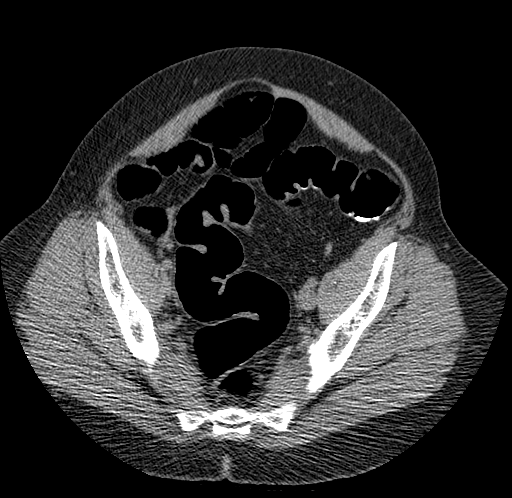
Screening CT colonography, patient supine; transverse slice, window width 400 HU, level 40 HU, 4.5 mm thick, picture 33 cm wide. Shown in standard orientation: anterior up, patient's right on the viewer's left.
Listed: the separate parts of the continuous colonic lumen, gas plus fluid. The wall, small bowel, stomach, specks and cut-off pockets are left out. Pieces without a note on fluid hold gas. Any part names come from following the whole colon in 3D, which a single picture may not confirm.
Pixels: a box is [left, top, right, bottom], an outline [x, y, x, y, ...], a point [x, y].
The slice lies about 7 cm below the iliac crests. 3 separate pieces of colon lumen.
Colon, near the midline, at outline [215, 177, 252, 193, 251, 212, 243, 221, 233, 219, 223, 199, 217, 201, 220, 219, 196, 205, 199, 224, 227, 231, 242, 254, 223, 277, 209, 276, 219, 284, 215, 294, 221, 297, 234, 276, 252, 273, 282, 291, 287, 313, 274, 337, 213, 376, 197, 348, 199, 332, 262, 319, 255, 310, 241, 309, 203, 320, 187, 309, 176, 285, 179, 249, 209, 253, 203, 242, 179, 240, 178, 217]: 2.7 cm wide. Colon, near the midline, at [227, 373, 247, 388]: 0.6 cm wide. Colon, on the patient's left, at outline [309, 148, 321, 148, 330, 153, 333, 161, 329, 173, 332, 176, 339, 163, 354, 167, 355, 175, 346, 190, 349, 196, 355, 192, 360, 177, 363, 183, 371, 182, 374, 172, 386, 179, 391, 191, 394, 187, 393, 198, 378, 218, 356, 219, 343, 207, 338, 191, 327, 192, 320, 184, 315, 184, 311, 176, 306, 178, 304, 186, 297, 180, 292, 181, 291, 186, 296, 191, 285, 189, 275, 194, 269, 189, 265, 178, 274, 162, 285, 153, 296, 156, 300, 150]: 2.2 cm wide, a little fluid, contrast-tagged, about 720 HU, fluid at [348, 209, 371, 221].
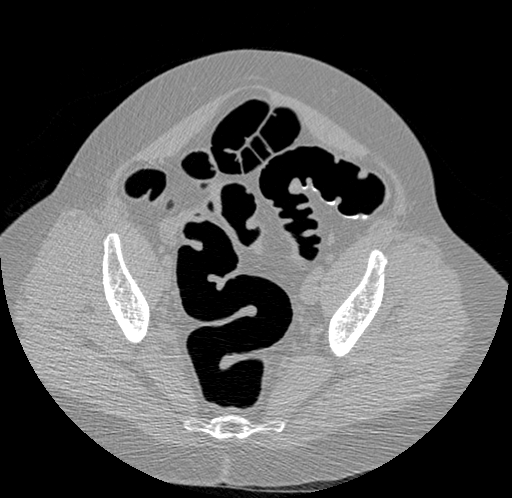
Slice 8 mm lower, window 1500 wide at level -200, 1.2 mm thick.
3 separate pieces of colon lumen.
Colon, near the midline, at outline [205, 221, 224, 232, 237, 258, 235, 267, 222, 276, 206, 275, 217, 291, 237, 276, 259, 277, 279, 287, 290, 304, 290, 322, 276, 341, 246, 351, 226, 352, 218, 361, 222, 372, 241, 361, 261, 363, 260, 389, 248, 406, 222, 405, 206, 399, 187, 347, 193, 331, 254, 317, 258, 311, 249, 303, 227, 316, 202, 320, 185, 310, 177, 281, 178, 251, 183, 246, 195, 251, 203, 249, 203, 242, 186, 237, 184, 229, 188, 223]: 2.5 cm wide. Colon, near the midline, at outline [231, 184, 242, 186, 245, 193, 253, 196, 255, 208, 251, 215, 245, 219, 244, 226, 250, 231, 257, 230, 258, 234, 248, 245, 239, 239, 237, 231, 222, 214, 221, 193, 225, 186]: 1.9 cm wide. Colon, on the patient's left, at outline [299, 147, 322, 149, 332, 155, 335, 164, 340, 160, 351, 163, 359, 168, 357, 179, 372, 174, 384, 189, 381, 202, 366, 218, 347, 218, 338, 208, 342, 202, 339, 195, 327, 200, 310, 176, 304, 179, 305, 185, 297, 176, 293, 177, 287, 191, 307, 199, 295, 208, 309, 208, 311, 212, 306, 218, 316, 222, 315, 228, 299, 234, 319, 238, 312, 245, 317, 251, 311, 259, 300, 254, 300, 244, 285, 228, 294, 220, 281, 217, 283, 209, 275, 206, 260, 187, 261, 172, 269, 161]: 2.3 cm wide, under 5% fluid, tagged (400 HU), up to 5 mm deep, fluid at [350, 212, 367, 218].
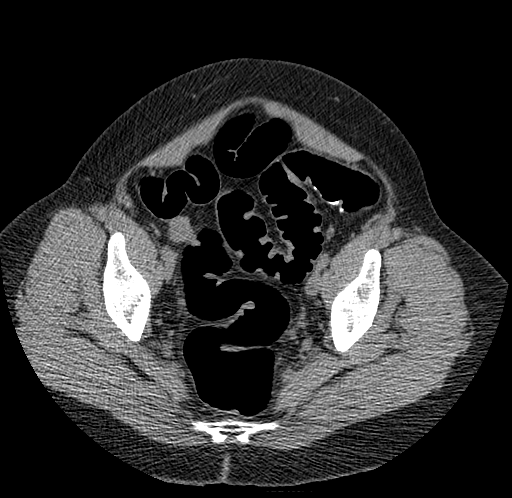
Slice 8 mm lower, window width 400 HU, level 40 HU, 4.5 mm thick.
Colon lumen: 4 pieces.
Colon, near the midline, at outline [203, 328, 217, 334, 216, 346, 222, 355, 269, 351, 272, 358, 269, 386, 259, 410, 243, 413, 237, 405, 224, 408, 201, 397, 184, 349, 189, 336]: 3.3 cm wide. Colon, near the midline, at outline [207, 234, 215, 236, 214, 242, 229, 264, 219, 273, 204, 270, 198, 274, 201, 278, 215, 280, 215, 288, 232, 281, 257, 285, 272, 291, 284, 302, 286, 323, 270, 341, 243, 343, 230, 339, 230, 331, 240, 317, 255, 310, 257, 304, 251, 298, 242, 300, 233, 312, 215, 318, 190, 309, 186, 254, 188, 249, 200, 248, 202, 237]: 2.2 cm wide. Colon, near the midline, at outline [275, 164, 319, 216, 310, 232, 322, 238, 320, 249, 307, 258, 310, 269, 293, 282, 283, 280, 279, 268, 243, 265, 247, 252, 229, 241, 218, 207, 222, 198, 248, 196, 251, 206, 240, 216, 263, 223, 256, 241, 261, 247, 270, 244, 265, 257, 293, 262, 296, 246, 278, 225, 290, 215, 275, 215, 279, 203, 268, 201, 269, 193, 261, 189, 263, 175]: 1.7 cm wide. Colon, on the patient's left, at outline [299, 152, 368, 178, 377, 192, 376, 198, 367, 204, 347, 208, 344, 206, 345, 200, 341, 197, 335, 200, 324, 197, 309, 174, 301, 178, 284, 159]: 2.1 cm wide, gas, with bright residue at its wall.